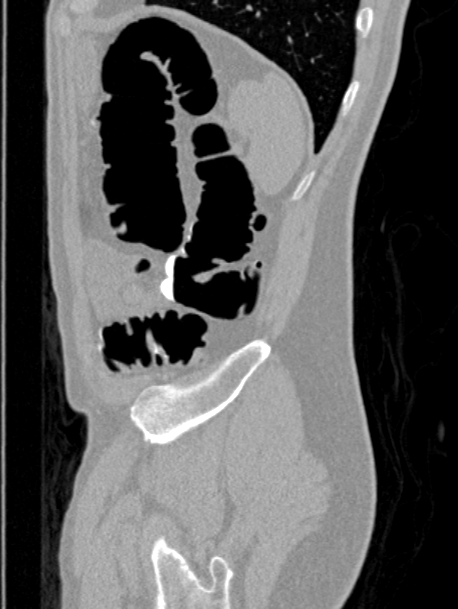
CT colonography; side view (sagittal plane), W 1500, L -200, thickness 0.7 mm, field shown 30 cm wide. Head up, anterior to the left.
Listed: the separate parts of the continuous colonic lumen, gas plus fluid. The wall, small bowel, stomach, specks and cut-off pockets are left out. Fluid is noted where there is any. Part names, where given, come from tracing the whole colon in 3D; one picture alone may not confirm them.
Pixels: a box is [left, top, right, bottom], an outline [x, y, x, y, ...], a point [x, y].
Patient prone (lying on the front): fluid settles along the front wall.
The plane lies 12 cm left of the midline. The open lumen of the colon shows in 5 places.
Left colic (splenic) flexure running into the transverse colon at outline [152, 17, 193, 36, 216, 90, 209, 110, 190, 113, 180, 99, 192, 90, 176, 92, 182, 84, 174, 84, 168, 70, 171, 58, 163, 63, 150, 49, 138, 56, 166, 80, 170, 99, 163, 102, 173, 109, 164, 122, 174, 132, 169, 145, 175, 147, 185, 216, 181, 240, 171, 251, 121, 239, 127, 223, 111, 224, 111, 214, 125, 204, 109, 203, 104, 190, 112, 166, 103, 157, 98, 119, 113, 96, 102, 81, 110, 46, 129, 24]: 4.4 cm wide. Sigmoid colon near the descending colon at outline [170, 310, 175, 311, 179, 320, 186, 314, 197, 314, 206, 325, 200, 336, 204, 344, 196, 345, 185, 363, 183, 359, 171, 362, 170, 355, 148, 327, 144, 331, 144, 344, 150, 357, 147, 365, 143, 365, 140, 357, 135, 357, 134, 362, 130, 363, 110, 357, 117, 370, 109, 367, 104, 353, 106, 345, 99, 347, 100, 333, 104, 328, 117, 322, 124, 325, 128, 336, 132, 336, 134, 331, 130, 319, 137, 317, 143, 322, 145, 317, 151, 319, 157, 313, 162, 320]: 2.3 cm wide, a little fluid, up to 4 mm deep, fluid at [99, 333, 104, 347]. Descending colon at outline [221, 156, 237, 159, 250, 182, 255, 208, 247, 222, 251, 240, 244, 243, 248, 251, 239, 259, 228, 262, 212, 257, 210, 262, 216, 266, 190, 277, 204, 284, 221, 272, 238, 272, 242, 281, 246, 280, 245, 272, 251, 279, 256, 275, 251, 310, 246, 312, 247, 304, 242, 303, 233, 318, 214, 316, 170, 300, 160, 289, 168, 277, 169, 258, 189, 257, 185, 246, 199, 221, 197, 213, 207, 183, 197, 174, 196, 166]: 3.4 cm wide, fluid fills about 5%, tagged (960 HU), up to 12 mm deep, fluid at [160, 255, 178, 300]. Descending colon at [193, 123, 228, 157]: 1.9 cm wide. Descending colon at [253, 216, 265, 230]: 0.6 cm wide.